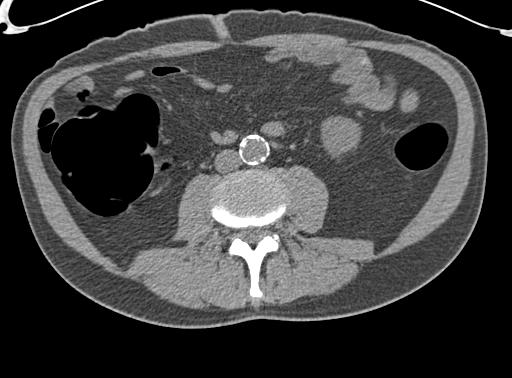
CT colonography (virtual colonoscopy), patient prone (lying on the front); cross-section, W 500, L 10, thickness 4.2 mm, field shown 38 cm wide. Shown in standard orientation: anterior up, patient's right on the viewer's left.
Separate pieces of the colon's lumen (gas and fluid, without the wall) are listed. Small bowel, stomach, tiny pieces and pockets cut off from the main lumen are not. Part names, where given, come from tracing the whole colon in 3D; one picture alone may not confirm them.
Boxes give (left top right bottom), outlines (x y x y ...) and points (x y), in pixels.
Height: about 3 cm above the iliac crests. 3 separate pieces of colon lumen.
1. Loop of colon, on the patient's right: (53 112 152 214); 5.0 cm wide; no fluid.
2. Loop of colon, on the patient's right: outline (134 95 141 95 148 98 156 108 156 119 152 123 152 127 154 129 153 142 149 140 140 126 121 108 125 100); 2.1 cm wide; gas-filled, no fluid.
3. Loop of colon, on the patient's left: (397 125 445 168); 2.8 cm wide; gas-filled, no fluid.